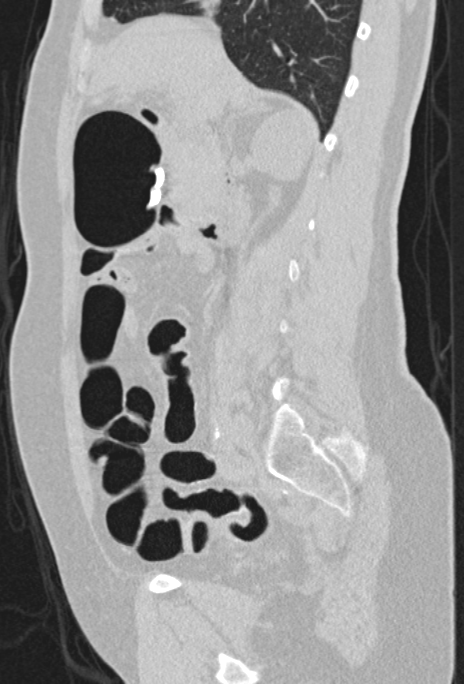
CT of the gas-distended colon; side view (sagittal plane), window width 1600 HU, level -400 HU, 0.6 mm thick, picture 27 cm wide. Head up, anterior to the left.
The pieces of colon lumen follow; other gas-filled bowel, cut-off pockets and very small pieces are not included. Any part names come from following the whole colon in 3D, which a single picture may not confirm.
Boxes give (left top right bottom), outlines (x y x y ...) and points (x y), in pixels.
The fluid lies against the posterior wall of the bowel, so the patient is supine (lying on the back).
The plane lies 4 cm right of the midline. The open lumen of the colon shows in one place.
Transverse colon at (74 112 164 246): 4.5 cm wide, about 5% fluid, contrast-tagged, about 1280 HU, up to 11 mm deep, fluid at (147 167 164 205).